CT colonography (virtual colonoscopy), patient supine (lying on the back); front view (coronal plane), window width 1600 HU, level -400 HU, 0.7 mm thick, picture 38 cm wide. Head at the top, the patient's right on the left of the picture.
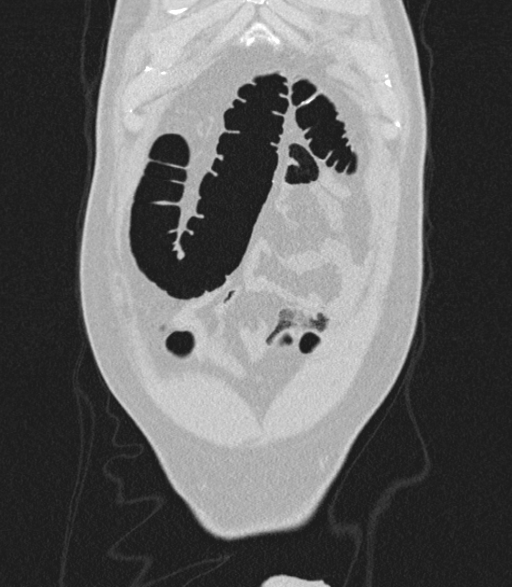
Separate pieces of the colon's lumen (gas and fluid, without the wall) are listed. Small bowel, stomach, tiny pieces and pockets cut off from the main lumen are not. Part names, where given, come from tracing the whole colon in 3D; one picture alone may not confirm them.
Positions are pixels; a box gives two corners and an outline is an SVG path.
The open lumen of the colon shows in 6 places.
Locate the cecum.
On the patient's right, x1=167 y1=332 x2=192 y2=354, 1.6 cm wide, no fluid.
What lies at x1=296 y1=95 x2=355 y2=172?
Transverse colon, 2.3 cm wide, no fluid.
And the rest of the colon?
Transverse colon, on the patient's right, outline M272 74L285 79L287 93L278 96L287 106L283 113L271 111L283 118L278 141L269 142L277 161L241 259L218 287L187 298L171 295L144 273L132 251V207L145 169L154 162L185 171L184 180H169L183 186L178 200L150 202L179 208L177 225L167 233H176L171 250L180 261L182 234H194L188 221L205 217L197 211L201 183L207 173L218 176L212 166L216 158L224 159L217 152L219 139L225 132L240 133L226 128L224 114L236 99L247 101L239 96L241 87Z, 4.3 cm wide, no fluid.
Transverse colon running into the hepatic flexure, on the patient's right, x1=149 y1=134 x2=188 y2=166, 2.1 cm wide, no fluid.
Transverse colon, on the patient's left, x1=292 y1=81 x2=315 y2=105, 1.3 cm wide, gas only.
Sigmoid colon, on the patient's left, x1=300 y1=333 x2=318 y2=352, 1.1 cm wide, no fluid.